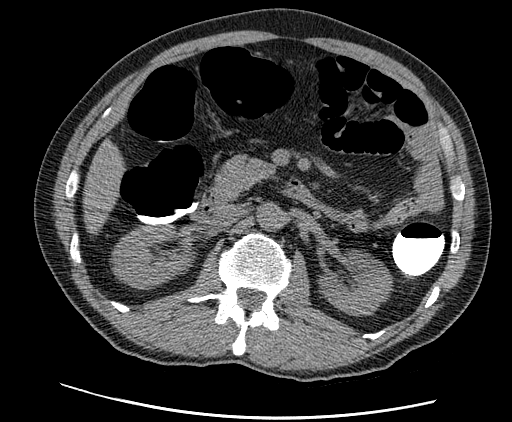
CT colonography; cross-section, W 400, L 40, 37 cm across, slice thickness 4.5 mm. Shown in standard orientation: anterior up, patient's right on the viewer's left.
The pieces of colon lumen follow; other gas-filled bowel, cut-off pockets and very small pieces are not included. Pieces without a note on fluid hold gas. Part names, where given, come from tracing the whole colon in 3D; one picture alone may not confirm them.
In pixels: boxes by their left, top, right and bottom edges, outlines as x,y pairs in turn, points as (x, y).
Patient supine (face up): fluid settles along the posterior wall.
Height: about 9 cm above the top of the iliac crests. 5 separate pieces of colon lumen.
| Part | Side | Place | Width | Content |
| --- | --- | --- | --- | --- |
| ascending colon near the hepatic flexure | on the patient's right | outline (166,150,171,151,173,157,197,179,190,192,189,200,193,209,167,223,145,222,138,217,135,205,122,195,123,180,127,176,132,186,132,170,135,168,143,172,147,169,158,172,158,159) | 3.7 cm | fluid fills about 15%, contrast-tagged, about 960 HU, fluid at (l=138, t=204, r=193, b=223) |
| transverse colon near the hepatic flexure | on the patient's right | (l=129, t=66, r=192, b=139) | 4.1 cm | gas |
| hepatic flexure running into the ascending colon | on the patient's right | (l=180, t=149, r=202, b=173) | 0.7 cm | gas |
| transverse colon | near the midline | (l=202, t=48, r=290, b=116) | 3.6 cm | gas |
| descending colon | on the patient's left | (l=401, t=224, r=441, b=274) | 2.9 cm | fluid fills about 80%, tagged bright, near 1220 HU, up to 29 mm deep, fluid at (l=401, t=235, r=441, b=274) |